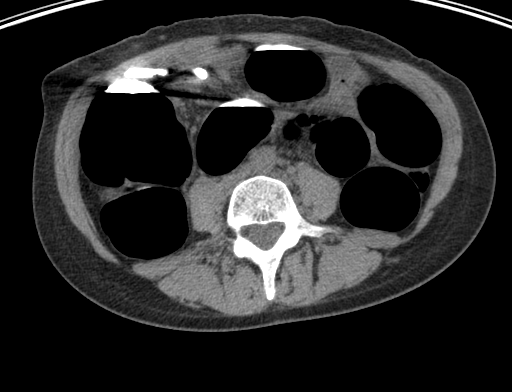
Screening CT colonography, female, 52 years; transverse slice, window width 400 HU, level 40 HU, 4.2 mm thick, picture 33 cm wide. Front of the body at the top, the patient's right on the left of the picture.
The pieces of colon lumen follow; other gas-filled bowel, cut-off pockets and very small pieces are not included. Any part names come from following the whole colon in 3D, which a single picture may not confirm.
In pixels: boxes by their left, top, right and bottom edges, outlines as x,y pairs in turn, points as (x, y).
Position: prone (face down), as the fluid layers on the anterior side.
Level: about 3 cm above the iliac crests. Colon lumen: 7 pieces.
1. Cecum-ascending junction, on the patient's right: (l=82, t=79, r=189, b=184); 5.5 cm wide; about 10% fluid, contrast-tagged, about 1970 HU, up to 13 mm deep, fluid at (l=107, t=79, r=152, b=99).
2. Cecum-ascending junction, on the patient's right: (l=102, t=189, r=186, b=256); 4.1 cm wide; gas only.
3. Sigmoid colon, near the midline: (l=198, t=99, r=270, b=172); 3.2 cm wide; fluid fills about 10%, contrast-tagged, about 450 HU, up to 7 mm deep, fluid at (l=218, t=99, r=265, b=109).
4. Transverse colon, near the midline: (l=247, t=45, r=322, b=99); 3.3 cm wide; fluid fills about 10%, tagged (420 HU), up to 5 mm deep, fluid at (l=256, t=45, r=306, b=52).
5. Sigmoid colon, on the patient's left: (l=317, t=119, r=368, b=175); 3.0 cm wide; gas-filled, no fluid.
6. Descending colon, on the patient's left: (l=341, t=169, r=417, b=228); 3.7 cm wide; filled with gas.
7. Transverse colon, on the patient's left: (l=362, t=86, r=439, b=164); 3.8 cm wide; gas-filled, no fluid.
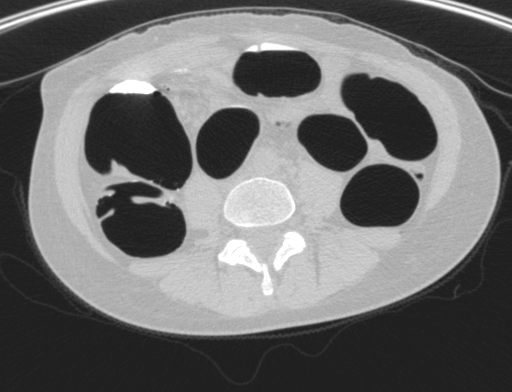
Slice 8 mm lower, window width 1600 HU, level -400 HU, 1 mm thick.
The open lumen of the colon shows in 7 places.
1. Cecum-ascending junction, on the patient's right: (l=85, t=79, r=191, b=188); 5.1 cm wide; fluid fills about 5%, contrast-tagged, about 1930 HU, up to 11 mm deep, fluid at (l=108, t=79, r=153, b=95).
2. Cecum-ascending junction, on the patient's right: (l=97, t=183, r=184, b=256); 3.3 cm wide; filled with gas.
3. Sigmoid colon, near the midline: (l=197, t=105, r=258, b=177); 3.3 cm wide; gas only.
4. Transverse colon, near the midline: (l=234, t=43, r=319, b=96); 3.3 cm wide; fluid fills about 10%, tagged (510 HU), up to 7 mm deep, fluid at (l=244, t=43, r=299, b=53).
5. Sigmoid colon, on the patient's left: (l=298, t=115, r=366, b=170); 3.3 cm wide; gas-filled, no fluid.
6. Descending colon, on the patient's left: (l=341, t=165, r=418, b=225); 3.9 cm wide; gas-filled, no fluid.
7. Transverse colon, on the patient's left: outline (361,74,370,80,380,78,400,85,423,106,436,134,429,153,416,159,400,158,391,154,378,138,368,135,342,95,345,80); 3.7 cm wide; no fluid.
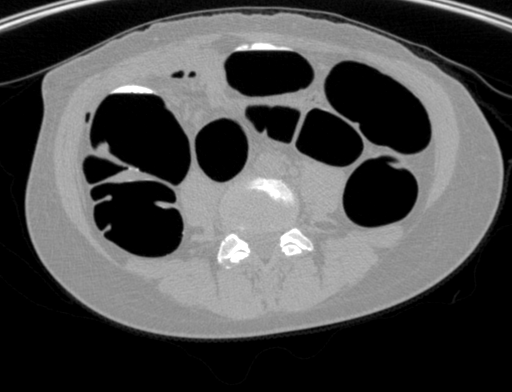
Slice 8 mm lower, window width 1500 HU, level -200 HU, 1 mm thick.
Colon lumen: 9 pieces.
1. Cecum-ascending junction, on the patient's right: outline (88,157,105,160,114,165,125,168,97,181,89,182,84,171,84,162); 1.4 cm wide; no fluid.
2. Cecum-ascending junction, on the patient's right: (l=91, t=86, r=189, b=183); 4.3 cm wide; about 5% fluid, tagged bright, near 770 HU, up to 6 mm deep, fluid at (l=109, t=86, r=156, b=95).
3. Cecum-ascending junction, on the patient's right: (l=91, t=181, r=182, b=256); 3.4 cm wide; gas-filled, no fluid.
4. Sigmoid colon, on the patient's right: (l=196, t=119, r=246, b=180); 3.3 cm wide; no fluid.
5. Transverse colon, near the midline: (l=225, t=43, r=312, b=95); 3.4 cm wide; 10% of it is fluid, tagged bright, near 480 HU, up to 6 mm deep, fluid at (l=232, t=43, r=291, b=52).
6. Sigmoid colon, near the midline: (l=247, t=107, r=298, b=141); 1.9 cm wide; filled with gas.
7. Sigmoid colon, on the patient's left: (l=296, t=109, r=362, b=165); 3.0 cm wide; no fluid.
8. Transverse colon, on the patient's left: outline (343,62,376,70,418,100,430,131,424,147,402,152,373,142,358,121,331,104,326,80,333,68); 3.9 cm wide; gas-filled, no fluid.
9. Descending colon, on the patient's left: (l=344, t=157, r=416, b=226); 4.0 cm wide; gas-filled, no fluid.